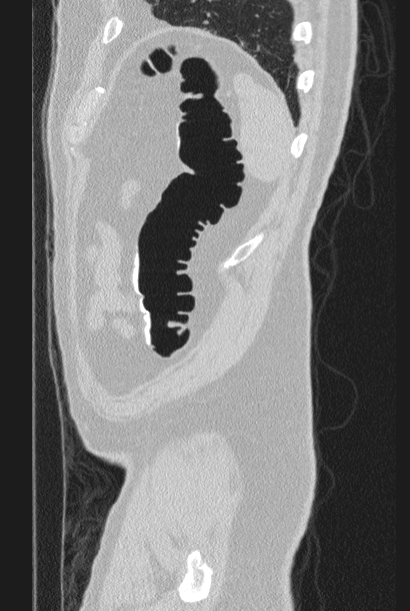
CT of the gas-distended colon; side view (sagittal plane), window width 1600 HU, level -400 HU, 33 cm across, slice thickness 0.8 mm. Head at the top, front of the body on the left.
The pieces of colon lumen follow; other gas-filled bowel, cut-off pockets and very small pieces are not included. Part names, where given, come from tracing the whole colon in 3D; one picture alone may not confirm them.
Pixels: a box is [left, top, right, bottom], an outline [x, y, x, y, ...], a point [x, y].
The fluid lies against the front wall of the bowel, so the patient is prone (lying on the front).
The plane lies 14 cm left of the midline. Colon lumen: 3 pieces.
| Part | Place | Width | Content |
| --- | --- | --- | --- |
| descending colon near the splenic flexure | outline [192, 58, 206, 62, 214, 75, 212, 96, 230, 121, 230, 136, 221, 140, 236, 142, 241, 158, 235, 163, 242, 165, 243, 178, 235, 183, 241, 189, 236, 204, 220, 203, 216, 223, 198, 220, 202, 230, 193, 230, 197, 237, 191, 237, 189, 259, 176, 260, 186, 267, 175, 274, 186, 275, 191, 289, 175, 294, 191, 296, 193, 305, 176, 311, 187, 315, 185, 321, 166, 321, 169, 328, 179, 327, 178, 336, 186, 329, 188, 335, 162, 355, 145, 341, 139, 306, 145, 296, 134, 290, 134, 262, 142, 228, 163, 193, 178, 176, 196, 174, 180, 157, 176, 133, 187, 120, 181, 104, 204, 97, 181, 89, 182, 64] | 4.0 cm | fluid fills about 5%, tagged bright, near 600 HU, fluid at [176, 132, 180, 149], [133, 253, 142, 294] and [139, 300, 151, 344] |
| splenic flexure | [142, 62, 154, 75] | 0.6 cm | gas only |
| splenic flexure | outline [160, 49, 171, 60, 169, 69, 163, 72, 159, 71, 156, 68, 150, 57, 156, 50, 159, 51] | 1.3 cm | filled with gas |